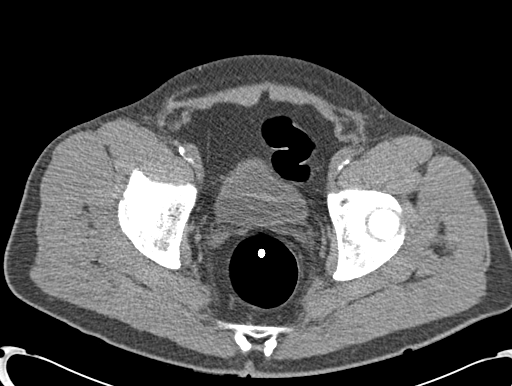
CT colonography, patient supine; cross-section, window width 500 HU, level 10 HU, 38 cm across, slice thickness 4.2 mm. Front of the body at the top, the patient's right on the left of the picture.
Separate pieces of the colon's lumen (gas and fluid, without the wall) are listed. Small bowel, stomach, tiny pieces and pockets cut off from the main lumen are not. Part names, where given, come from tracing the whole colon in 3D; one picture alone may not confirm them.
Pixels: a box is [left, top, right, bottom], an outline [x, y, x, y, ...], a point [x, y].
Height: about 13 cm below the iliac crests. The open lumen of the colon shows in 2 places.
Colonic loop, near the midline, at [231, 237, 296, 306]: 4.8 cm wide, gas-filled; some tagged residue lies along the wall. Colonic loop, near the midline, at outline [277, 119, 287, 120, 311, 144, 307, 156, 296, 164, 299, 167, 306, 167, 307, 173, 304, 178, 295, 179, 284, 176, 273, 162, 274, 154, 279, 151, 287, 152, 290, 149, 288, 145, 271, 145, 264, 135, 265, 125]: 1.9 cm wide, filled with gas.